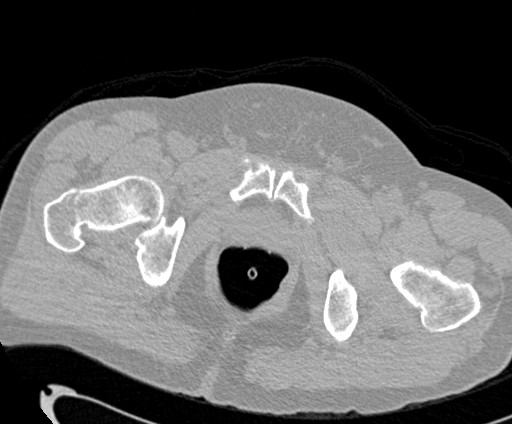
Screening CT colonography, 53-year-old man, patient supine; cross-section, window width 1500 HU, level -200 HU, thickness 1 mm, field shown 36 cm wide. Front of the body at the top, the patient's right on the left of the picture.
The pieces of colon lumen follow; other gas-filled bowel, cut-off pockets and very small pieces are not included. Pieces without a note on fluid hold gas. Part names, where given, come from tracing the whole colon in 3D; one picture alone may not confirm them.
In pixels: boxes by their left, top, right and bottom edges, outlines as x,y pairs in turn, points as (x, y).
Height: about 17 cm below the iliac crests. One piece of colon lumen.
Rectum, near the midline, at (l=218, t=248, r=287, b=308): 3.8 cm wide.
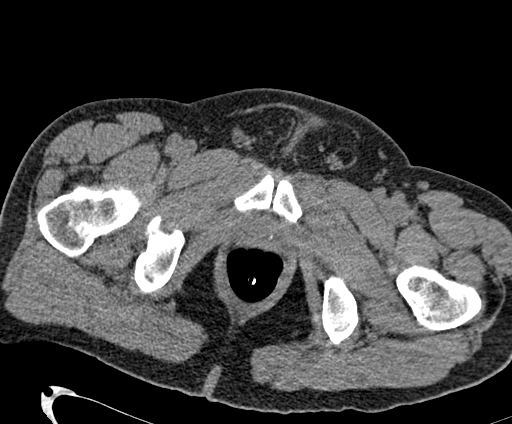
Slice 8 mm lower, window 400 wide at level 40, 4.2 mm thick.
Colon lumen: one piece.
Rectum, near the midline, at (l=230, t=252, r=280, b=298): 3.1 cm wide.
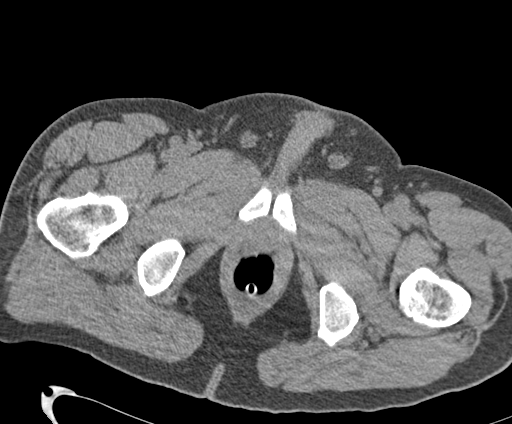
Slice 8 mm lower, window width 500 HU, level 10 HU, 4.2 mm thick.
Colon lumen: one piece.
Rectum, near the midline, at (l=236, t=257, r=271, b=290): 1.5 cm wide.